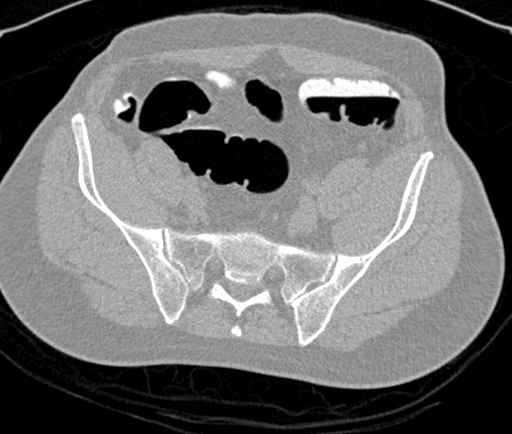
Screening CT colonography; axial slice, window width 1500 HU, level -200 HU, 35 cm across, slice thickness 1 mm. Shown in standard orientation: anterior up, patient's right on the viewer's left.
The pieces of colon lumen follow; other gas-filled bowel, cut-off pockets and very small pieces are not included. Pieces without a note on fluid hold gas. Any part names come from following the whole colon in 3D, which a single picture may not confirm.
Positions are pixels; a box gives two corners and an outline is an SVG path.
The fluid lies against the anterior wall of the bowel, so the patient is prone.
Level: about 6 cm below the iliac crests. The open lumen of the colon shows in 3 places.
1. Sigmoid colon, on the patient's right: outline M170 77L193 83L209 102L208 108L202 113L192 108L187 109L185 118L170 126L151 131L141 129L140 115L146 99L153 89Z; 2.7 cm wide; under 5% fluid, up to 3 mm deep, fluid at x1=166 y1=77 x2=181 y2=81.
2. Sigmoid colon near the rectum, near the midline: outline M194 126L216 127L224 134V144L232 137L243 142L247 139L269 142L285 157L286 177L272 190L253 191L247 188L250 181L246 177L242 183L235 180L218 183L211 178L209 167L203 174H196L161 136L182 133Z; 3.0 cm wide; a little fluid, tagged (220 HU), up to 3 mm deep, fluid at x1=196 y1=126 x2=217 y2=130.
3. Sigmoid colon near the descending colon, on the patient's left: x1=305 y1=78 x2=398 y2=127; 2.6 cm wide; fluid fills about 45%, tagged (560 HU), up to 15 mm deep, fluid at x1=305 y1=78 x2=398 y2=99.